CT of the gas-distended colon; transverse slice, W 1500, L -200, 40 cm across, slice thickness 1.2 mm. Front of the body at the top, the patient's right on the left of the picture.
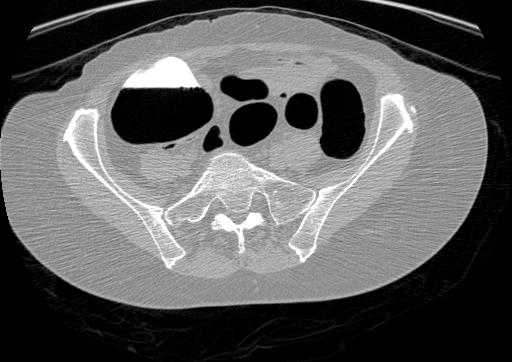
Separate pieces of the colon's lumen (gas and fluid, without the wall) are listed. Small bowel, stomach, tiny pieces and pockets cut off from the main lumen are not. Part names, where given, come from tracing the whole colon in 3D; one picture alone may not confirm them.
Pixels: a box is [left, top, right, bottom], an outline [x, y, x, y, ...], a point [x, y].
Position: prone (lying on the front), as the fluid layers on the front side.
Level: about 4 cm below the iliac crests. The open lumen of the colon shows in 4 places.
| Part | Side | Place | Width | Content |
| --- | --- | --- | --- | --- |
| cecum near the ascending colon | on the patient's right | [112, 57, 212, 143] | 6.0 cm | about 25% fluid, contrast-tagged, about 1040 HU, up to 27 mm deep, fluid at [122, 57, 200, 90] |
| sigmoid colon | near the midline | [230, 103, 276, 145] | 2.9 cm | no fluid |
| sigmoid colon | on the patient's left | [285, 94, 317, 128] | 2.5 cm | no fluid |
| sigmoid-descending junction | on the patient's left | [320, 80, 364, 157] | 3.2 cm | gas-filled, no fluid |